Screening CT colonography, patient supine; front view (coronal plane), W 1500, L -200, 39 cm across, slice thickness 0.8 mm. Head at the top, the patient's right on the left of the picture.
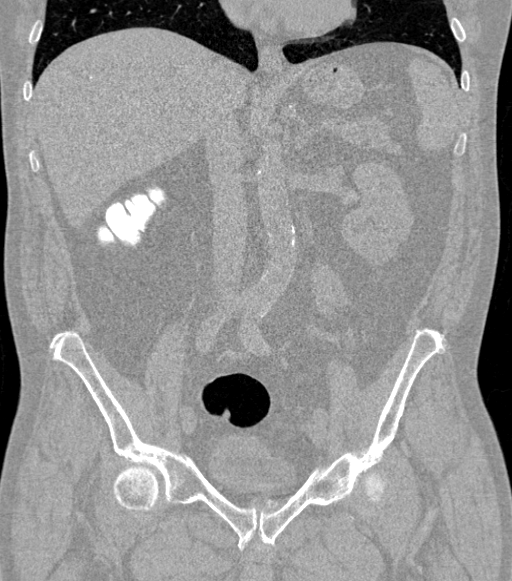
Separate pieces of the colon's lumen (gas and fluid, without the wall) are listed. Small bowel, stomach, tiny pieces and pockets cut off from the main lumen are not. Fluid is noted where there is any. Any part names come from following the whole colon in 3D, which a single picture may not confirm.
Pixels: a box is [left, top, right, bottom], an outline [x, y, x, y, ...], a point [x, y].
The open lumen of the colon shows in 2 places.
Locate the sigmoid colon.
Near the midline, [203, 374, 269, 427], 3.1 cm wide.
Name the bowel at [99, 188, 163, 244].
Hepatic flexure running into the ascending colon, 2.6 cm wide, fluid-filled, almost no gas, tagged bright, near 860 HU.